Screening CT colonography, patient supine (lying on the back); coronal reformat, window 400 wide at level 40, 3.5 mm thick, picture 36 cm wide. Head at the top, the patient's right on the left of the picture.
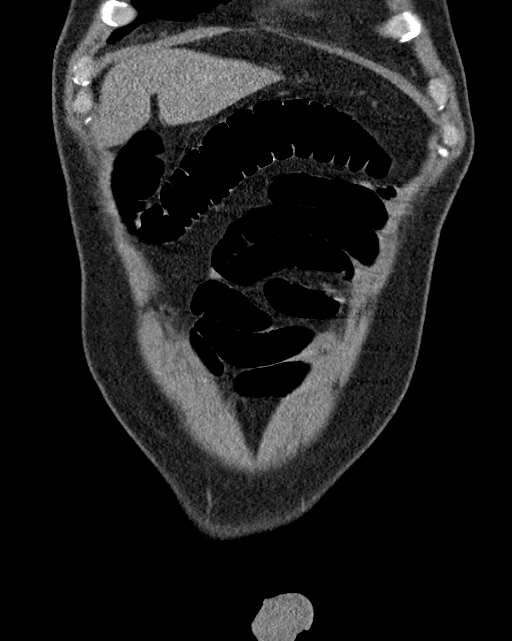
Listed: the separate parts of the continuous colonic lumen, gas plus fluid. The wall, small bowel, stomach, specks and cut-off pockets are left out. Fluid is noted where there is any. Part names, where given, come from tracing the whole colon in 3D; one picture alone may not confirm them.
Positions are pixels; a box gives two corners and an outline is an SVG path.
The open lumen of the colon shows in 2 places.
Transverse colon running into the hepatic flexure, on the patient's right, at x1=115 y1=135 x2=162 y2=211: 2.9 cm wide. Transverse colon, across the midline, at outline M291 100L345 116L374 145L384 167L370 169L372 152L359 166L351 165L352 151L344 162L336 160V150L328 160L317 158L313 149L300 156L291 141L288 156L279 158L270 149V161L261 166L256 161L252 173L240 168L242 176L226 195L216 202L209 196L204 210L190 214L179 233L144 234L142 216L153 207L160 208L162 219L171 217L162 191L167 184L175 188L171 178L178 170L191 176L182 162L194 151L202 153L212 129L219 124L230 129L231 116L246 110L254 115L261 102H279L282 108Z: 3.1 cm wide.